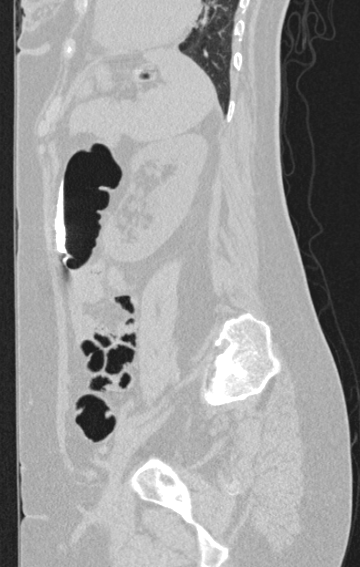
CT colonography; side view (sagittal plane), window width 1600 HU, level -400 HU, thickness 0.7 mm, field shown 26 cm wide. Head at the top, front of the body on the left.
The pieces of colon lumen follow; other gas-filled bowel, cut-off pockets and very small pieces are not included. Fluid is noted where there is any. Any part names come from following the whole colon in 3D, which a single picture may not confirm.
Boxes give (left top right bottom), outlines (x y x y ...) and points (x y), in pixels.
Patient prone (face down): fluid settles along the anterior wall.
The plane lies 6 cm left of the midline. Colon lumen: 2 pieces.
1. Splenic flexure running into the transverse colon: outline (95 144 107 148 120 177 114 187 102 184 97 187 107 193 107 204 95 210 99 215 99 228 90 254 82 264 72 268 67 261 73 259 73 255 58 249 59 190 70 159 76 153 91 152); 3.0 cm wide; 10% of it is fluid, tagged bright, near 1650 HU, up to 11 mm deep, fluid at (56 181 70 254).
2. Sigmoid colon: outline (85 395 92 395 102 401 107 408 103 413 104 418 108 419 112 416 114 419 111 431 103 438 96 441 89 438 76 421 77 416 80 415 85 408 84 405 78 408 77 403); 1.8 cm wide.